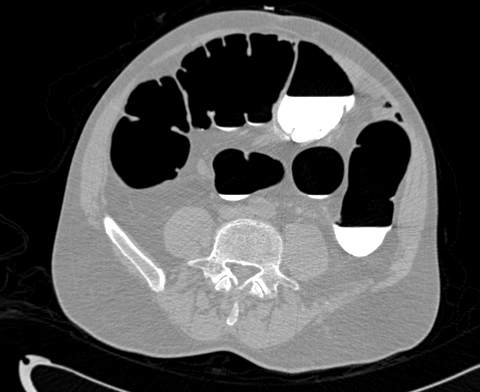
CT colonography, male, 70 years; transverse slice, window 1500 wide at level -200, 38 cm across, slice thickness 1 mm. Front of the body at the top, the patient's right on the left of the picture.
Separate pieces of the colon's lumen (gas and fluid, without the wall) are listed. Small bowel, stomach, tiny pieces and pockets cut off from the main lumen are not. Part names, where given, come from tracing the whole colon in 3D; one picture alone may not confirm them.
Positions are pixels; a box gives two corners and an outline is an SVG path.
The fluid lies against the posterior wall of the bowel, so the patient is supine (face up).
Height: about 1 cm below the top of the iliac crests. 6 separate pieces of colon lumen.
Loop of colon, on the patient's right, at x1=111 y1=77 x2=189 y2=187: 5.2 cm wide, gas-filled, no fluid. Loop of colon, across the midline, at x1=177 y1=33 x2=293 y2=128: 5.0 cm wide, gas-filled; some tagged residue lies along the wall. Loop of colon, near the midline, at x1=213 y1=149 x2=283 y2=200: 3.2 cm wide, about 5% fluid, tagged bright, near 1150 HU, up to 6 mm deep, fluid at x1=220 y1=193 x2=248 y2=200. Loop of colon, on the patient's left, at x1=286 y1=41 x2=353 y2=141: 4.8 cm wide, about 50% fluid, tagged (1810 HU), up to 38 mm deep, fluid at x1=286 y1=94 x2=353 y2=141. Loop of colon, on the patient's left, at x1=292 y1=147 x2=343 y2=198: 3.8 cm wide, fluid fills about 5%, tagged (770 HU), up to 4 mm deep, fluid at x1=308 y1=194 x2=327 y2=198. Loop of colon, on the patient's left, at outline M382 121L395 123L404 131L409 157L394 194L388 198L392 203L389 228L374 250L354 255L341 246L334 226L342 222L349 162L354 149L361 146L357 138L367 126Z: 4.2 cm wide, 20% of it is fluid, tagged bright, near 1050 HU, up to 24 mm deep, fluid at x1=334 y1=225 x2=389 y2=255.